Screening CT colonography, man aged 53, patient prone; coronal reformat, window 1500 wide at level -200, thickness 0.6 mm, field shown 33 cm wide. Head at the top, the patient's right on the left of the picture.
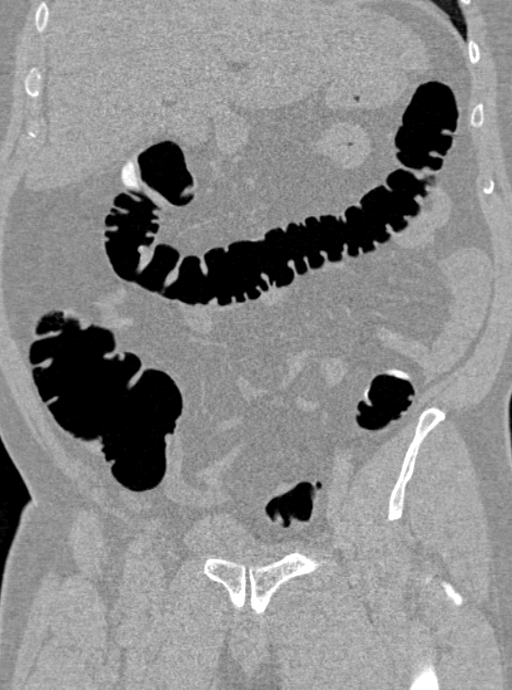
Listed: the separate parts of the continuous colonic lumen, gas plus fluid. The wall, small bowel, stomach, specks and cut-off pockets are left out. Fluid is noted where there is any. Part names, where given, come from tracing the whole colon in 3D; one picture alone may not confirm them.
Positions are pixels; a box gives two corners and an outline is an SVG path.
The open lumen of the colon shows in 8 places.
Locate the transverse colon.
On the patient's right, outline M133 192L146 197L155 206L151 213L156 218L149 220L157 225L155 232L148 229L144 234L145 238H152L151 242L141 243L136 248L139 255L135 272L140 274L147 267L158 245L169 246L178 254L173 267L165 275L160 291H152L132 279L119 276L107 253L106 243L110 238L106 233H114L119 226L108 225L106 217L116 214L112 209L121 215L129 213L128 209L115 204L116 197L121 194L136 202L143 200Z, 1.9 cm wide; on the patient's right, x1=138 y1=142 x2=191 y2=204, 2.8 cm wide; across the midline, outline M397 170L424 181L425 194L412 197L418 208L402 215L403 228L384 225L389 235L382 242L373 239L372 249L364 252L359 245L352 255L344 242L335 260L320 249L318 267H311L305 254L302 273L290 258L289 283L277 286L273 279L271 284L261 272L267 288L256 284L258 296L244 291L243 301L232 294L224 304L216 296L189 303L163 294L188 256L198 259L206 277L210 250L227 253L231 244L257 243L271 230L305 227L309 217L320 222L321 216H332L345 224V212L352 206L361 210L370 191L380 186L393 191L387 178Z, 2.8 cm wide; splenic flexure running into the transverse colon, on the patient's left, x1=395 y1=82 x2=457 y2=169, 2.8 cm wide.
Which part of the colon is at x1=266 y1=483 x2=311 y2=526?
Sigmoid colon, 1.7 cm wide.
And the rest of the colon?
Cecum near the ascending colon, on the patient's right, outline M55 313H61L59 317L64 322L74 320L80 331L92 326L111 333L113 347L102 354L104 359L116 357L123 361L126 353L138 359V369L126 383L128 390L150 370L164 373L177 388L180 412L172 431L163 436L164 470L151 488L136 490L119 482L112 472L116 460H107L102 450L103 437L76 436L58 423L50 410L49 405L59 396L43 400L33 371L48 368L54 358L49 356L34 363L30 352L33 343L63 332L61 328L37 332L42 319Z, 4.5 cm wide.
Hepatic flexure, on the patient's right, x1=123 y1=163 x2=135 y2=185, 0.7 cm wide, filled with fluid, contrast-tagged, about 500 HU.
Junction of the sigmoid and descending colon, on the patient's left, outline M378 376H390L407 381L413 394L406 397L410 402L406 409L398 413L397 418L390 419L378 428L369 429L359 424L357 416L361 415V411L358 406L360 402L369 407L373 405L369 392L373 380Z, 2.3 cm wide, gas-filled; some tagged residue lies along the wall.